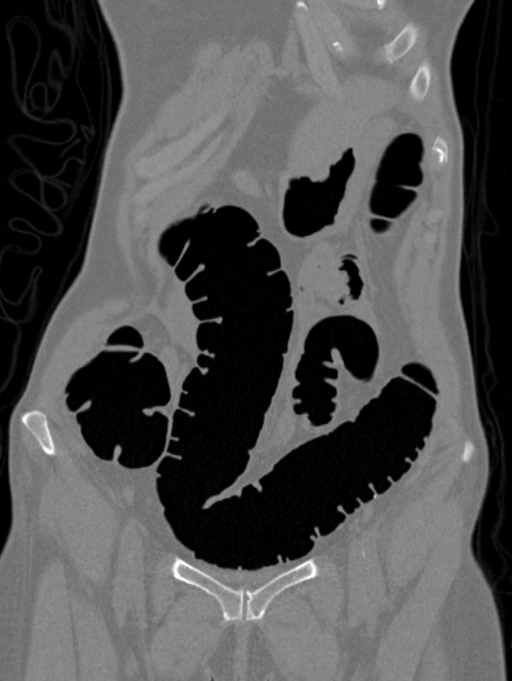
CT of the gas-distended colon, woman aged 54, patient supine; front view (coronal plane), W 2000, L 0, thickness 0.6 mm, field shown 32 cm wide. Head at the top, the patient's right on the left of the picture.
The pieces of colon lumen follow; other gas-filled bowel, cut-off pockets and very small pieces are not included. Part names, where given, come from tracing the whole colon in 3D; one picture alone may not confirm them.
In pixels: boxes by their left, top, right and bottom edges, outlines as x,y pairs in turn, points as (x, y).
The open lumen of the colon shows in 7 places.
1. Colon, on the patient's right: (l=66, t=352, r=169, b=467); 3.6 cm wide; gas only.
2. Colon, on the patient's right: (l=108, t=327, r=142, b=347); 1.1 cm wide; gas only.
3. Colon, across the midline: outline (223,206,246,211,257,224,258,235,246,246,263,239,276,250,279,266,265,274,284,272,291,298,285,310,292,311,292,319,277,383,244,469,207,497,202,510,239,498,248,485,260,493,260,480,275,464,308,441,354,423,396,377,434,400,423,445,414,448,415,458,403,459,409,467,398,479,387,475,390,484,379,493,369,482,372,497,357,496,351,513,338,504,344,518,324,535,314,526,305,554,283,561,278,553,277,562,256,568,218,566,196,557,176,536,157,485,162,460,182,458,168,450,170,440,180,439,172,435,175,411,195,415,179,405,181,394,188,393,184,381,193,368,202,375,209,370,199,365,200,354,215,357,199,348,198,328,223,321,198,318,193,305,208,297,191,300,186,292,204,263,185,279,176,273,190,239,173,265,160,243,172,226); 4.6 cm wide; gas only.
4. Colon, on the patient's left: outline (330,317,352,317,367,324,375,337,377,356,368,378,358,378,346,367,338,348,329,350,332,361,321,363,336,370,335,378,323,377,335,389,335,395,330,398,334,408,328,414,329,421,314,424,307,411,296,413,294,406,302,400,293,396,293,390,301,383,296,378,296,370,311,329); 2.3 cm wide; no fluid.
5. Colon, on the patient's left: (l=371, t=134, r=421, b=217); 2.2 cm wide; filled with gas.
6. Colon, on the patient's left: (l=371, t=219, r=386, b=230); 0.7 cm wide; filled with gas.
7. Colon, on the patient's left: outline (412,363,417,363,429,371,434,381,436,392,432,391,431,389,412,378,411,376,404,373,402,368,407,364); 0.9 cm wide; no fluid.